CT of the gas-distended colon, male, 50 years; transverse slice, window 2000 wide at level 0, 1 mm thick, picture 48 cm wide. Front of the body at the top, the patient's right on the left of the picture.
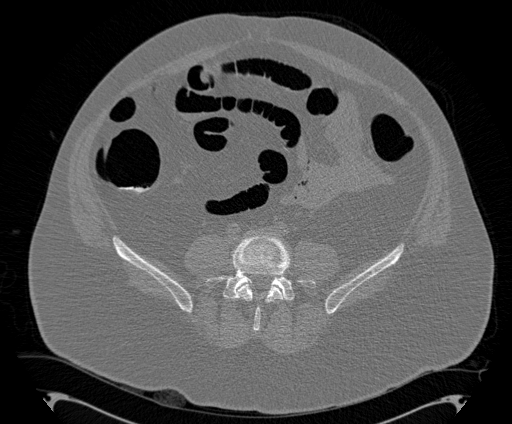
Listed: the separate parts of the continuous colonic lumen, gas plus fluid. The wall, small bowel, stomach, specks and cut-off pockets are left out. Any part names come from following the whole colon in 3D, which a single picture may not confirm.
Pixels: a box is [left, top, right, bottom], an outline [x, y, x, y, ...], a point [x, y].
Position: supine (lying on the back), as the fluid layers on the back side.
Height: about 1 cm below the iliac crests. The open lumen of the colon shows in 2 places.
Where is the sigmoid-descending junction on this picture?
On the patient's left, [371, 114, 412, 160], 3.0 cm wide, no fluid.
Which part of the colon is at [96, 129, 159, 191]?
Ascending colon, 4.9 cm wide, fluid fills about 5%, contrast-tagged, about 490 HU, up to 6 mm deep, fluid at [121, 186, 147, 191].
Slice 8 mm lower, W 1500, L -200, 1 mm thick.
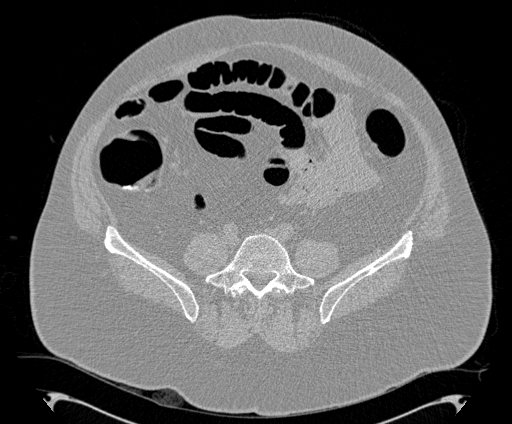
The open lumen of the colon shows in 2 places.
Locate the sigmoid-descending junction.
On the patient's left, [366, 109, 404, 155], 2.9 cm wide, gas only.
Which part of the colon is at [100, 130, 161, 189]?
Ascending colon, 4.2 cm wide, under 5% fluid, tagged (440 HU), up to 6 mm deep, fluid at [121, 184, 135, 189].
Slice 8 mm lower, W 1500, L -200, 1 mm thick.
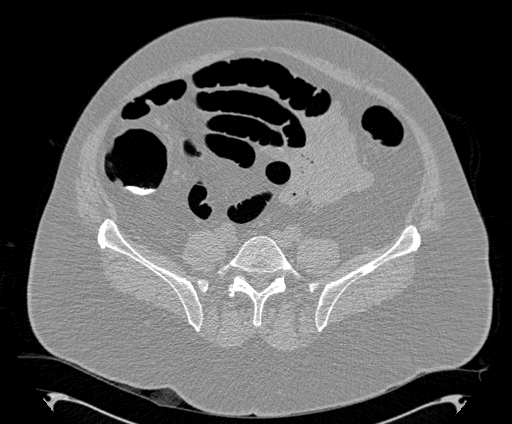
2 separate pieces of colon lumen.
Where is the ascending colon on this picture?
On the patient's right, [105, 129, 166, 194], 5.1 cm wide, 5% of it is fluid, tagged (1000 HU), up to 9 mm deep, fluid at [126, 185, 153, 194].
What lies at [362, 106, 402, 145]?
Sigmoid-descending junction, 2.7 cm wide, filled with gas.